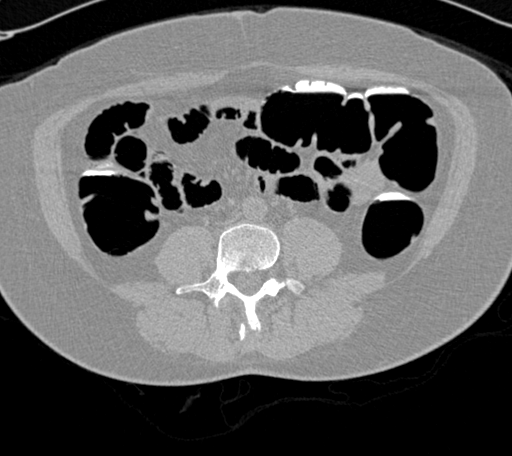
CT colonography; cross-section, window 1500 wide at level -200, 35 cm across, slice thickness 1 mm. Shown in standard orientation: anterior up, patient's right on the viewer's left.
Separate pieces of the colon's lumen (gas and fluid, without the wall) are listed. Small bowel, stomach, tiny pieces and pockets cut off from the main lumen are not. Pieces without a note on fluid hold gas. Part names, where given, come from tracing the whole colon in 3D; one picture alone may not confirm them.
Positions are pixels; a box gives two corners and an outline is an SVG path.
The fluid lies against the anterior wall of the bowel, so the patient is prone.
The slice lies about 3 cm above the iliac crests. 4 separate pieces of colon lumen.
1. Ascending colon near the hepatic flexure, on the patient's right: x1=79 y1=170 x2=158 y2=254; 3.9 cm wide; about 5% fluid, tagged bright, near 960 HU, up to 5 mm deep, fluid at x1=84 y1=170 x2=116 y2=176.
2. Transverse colon, on the patient's left: x1=261 y1=80 x2=370 y2=153; 3.7 cm wide; fluid fills about 15%, tagged bright, near 700 HU, fluid at outline M302 80L310 82L322 81L326 83H333L341 86L349 94H364V97L361 99L351 98L348 100L345 96L337 93H292L289 91L281 92L283 87H292L297 82Z.
3. Descending colon, on the patient's left: x1=362 y1=192 x2=422 y2=257; 3.4 cm wide; 10% of it is fluid, tagged bright, near 830 HU, up to 8 mm deep, fluid at x1=374 y1=192 x2=409 y2=203.
4. Transverse colon, on the patient's left: x1=367 y1=87 x2=436 y2=190; 3.6 cm wide; 5% of it is fluid, contrast-tagged, about 640 HU, up to 8 mm deep, fluid at x1=367 y1=87 x2=407 y2=97.